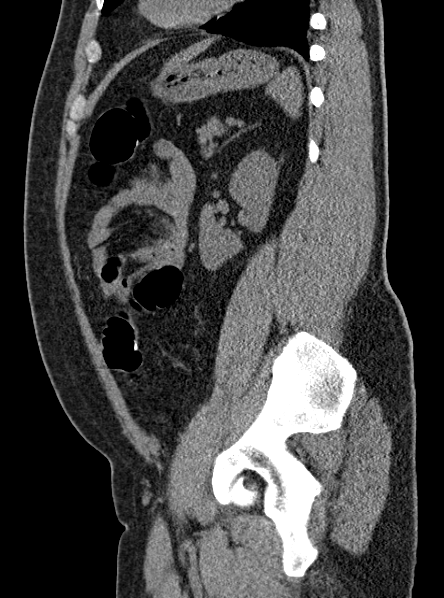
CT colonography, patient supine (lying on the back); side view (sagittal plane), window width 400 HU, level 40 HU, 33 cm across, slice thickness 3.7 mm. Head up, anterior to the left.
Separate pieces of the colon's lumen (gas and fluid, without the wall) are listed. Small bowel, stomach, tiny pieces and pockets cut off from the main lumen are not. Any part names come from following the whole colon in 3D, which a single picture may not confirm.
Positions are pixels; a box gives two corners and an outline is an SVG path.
The plane lies 5 cm left of the midline. The open lumen of the colon shows in 4 places.
Transverse colon at x1=91 y1=110 x2=146 y2=161: 3.1 cm wide, gas only. Transverse colon at x1=93 y1=166 x2=109 y2=182: 1.1 cm wide, gas-filled, no fluid. Sigmoid-descending junction at x1=104 y1=318 x2=140 y2=369: 1.9 cm wide, gas-filled, no fluid. Sigmoid colon at x1=135 y1=268 x2=179 y2=308: 2.4 cm wide, no fluid.